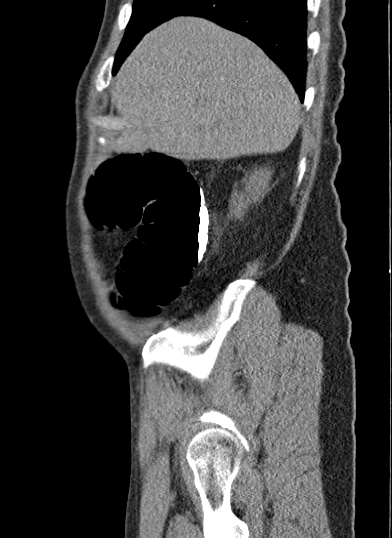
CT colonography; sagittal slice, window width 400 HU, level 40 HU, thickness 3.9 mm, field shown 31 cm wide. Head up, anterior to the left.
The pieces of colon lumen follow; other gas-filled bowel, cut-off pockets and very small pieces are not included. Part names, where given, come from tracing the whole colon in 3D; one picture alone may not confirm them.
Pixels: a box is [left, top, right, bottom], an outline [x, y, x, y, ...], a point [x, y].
Position: supine, as the fluid layers on the back side.
The plane lies 10 cm right of the midline. The open lumen of the colon shows in one place.
1. Colonic loop: outline [152, 154, 179, 162, 185, 168, 183, 172, 202, 188, 208, 221, 200, 260, 185, 264, 190, 268, 187, 281, 177, 284, 178, 290, 165, 302, 151, 302, 153, 308, 147, 312, 120, 302, 126, 299, 118, 277, 127, 273, 121, 264, 126, 248, 136, 240, 147, 244, 139, 237, 139, 231, 156, 223, 153, 219, 144, 221, 144, 216, 158, 199, 153, 197, 141, 204, 140, 216, 133, 224, 121, 225, 116, 220, 109, 224, 93, 218, 88, 192, 91, 180, 106, 162, 135, 155, 143, 160]; 4.3 cm wide; fluid fills about 5%, contrast-tagged, about 2440 HU, up to 10 mm deep, fluid at [196, 198, 208, 259].